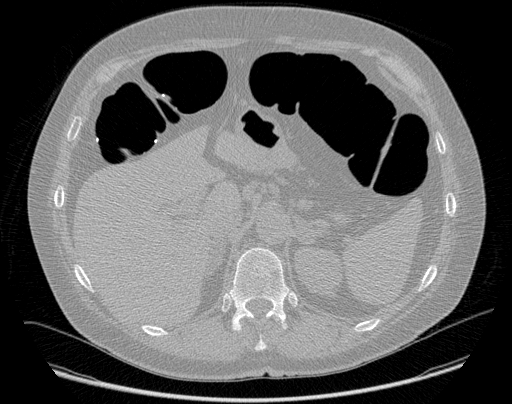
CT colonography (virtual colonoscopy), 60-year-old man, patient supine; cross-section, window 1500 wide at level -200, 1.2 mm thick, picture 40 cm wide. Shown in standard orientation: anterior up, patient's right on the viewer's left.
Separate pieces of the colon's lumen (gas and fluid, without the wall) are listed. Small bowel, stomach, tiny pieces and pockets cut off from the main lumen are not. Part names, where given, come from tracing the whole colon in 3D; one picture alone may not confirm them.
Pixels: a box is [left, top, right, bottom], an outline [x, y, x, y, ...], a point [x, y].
Level: about 14 cm above the iliac crests. Colon lumen: 5 pieces.
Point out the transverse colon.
On the patient's right, outline [126, 83, 139, 87, 165, 126, 162, 131, 154, 130, 153, 144, 141, 153, 134, 154, 129, 148, 118, 147, 124, 159, 113, 163, 102, 154, 96, 123, 103, 101], 4.4 cm wide, no fluid; on the patient's right, [143, 51, 226, 113], 4.4 cm wide, gas only; on the patient's right, [157, 99, 178, 122], 0.7 cm wide, no fluid; splenic flexure running into the transverse colon, on the patient's left, outline [271, 53, 333, 55, 351, 63, 364, 76, 365, 85, 375, 86, 390, 101, 395, 110, 391, 118, 394, 120, 368, 185, 363, 185, 349, 167, 355, 153, 346, 156, 330, 146, 299, 113, 298, 100, 292, 113, 284, 113, 277, 102, 264, 105, 255, 98, 249, 82, 251, 69, 256, 60], 5.5 cm wide, gas-filled, no fluid.
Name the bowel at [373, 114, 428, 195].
Descending colon running into the splenic flexure, 3.4 cm wide, filled with gas.